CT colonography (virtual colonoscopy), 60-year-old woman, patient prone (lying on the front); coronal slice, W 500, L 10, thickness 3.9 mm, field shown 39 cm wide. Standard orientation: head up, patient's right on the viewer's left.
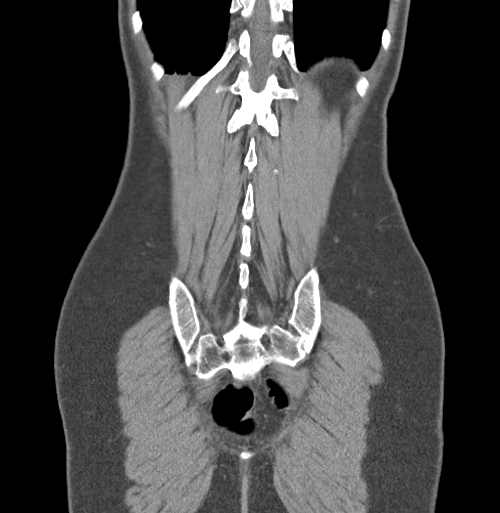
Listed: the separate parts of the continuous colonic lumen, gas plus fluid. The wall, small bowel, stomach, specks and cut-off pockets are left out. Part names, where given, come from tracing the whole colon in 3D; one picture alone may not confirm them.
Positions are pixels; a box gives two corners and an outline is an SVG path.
The open lumen of the colon shows in one place.
1. Upper rectum or lowest sigmoid colon, near the midline: x1=215 y1=389 x2=251 y2=424; 2.3 cm wide; gas only.